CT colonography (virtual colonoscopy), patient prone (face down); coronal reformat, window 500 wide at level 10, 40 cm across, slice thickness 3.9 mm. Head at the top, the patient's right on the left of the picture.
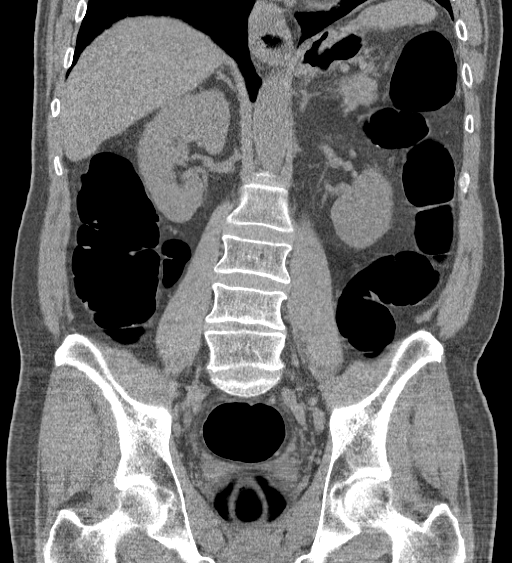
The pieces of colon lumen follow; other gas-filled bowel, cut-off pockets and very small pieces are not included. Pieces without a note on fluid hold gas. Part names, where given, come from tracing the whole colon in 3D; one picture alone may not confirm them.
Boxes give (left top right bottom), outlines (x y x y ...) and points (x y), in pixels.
Colon lumen: 10 pieces.
Ascending colon near the hepatic flexure, on the patient's right, at (73 154 158 318): 4.6 cm wide. Ascending colon, on the patient's right, at outline (96 314 107 316 111 319 114 318 117 321 122 321 125 325 103 327 97 321): 0.9 cm wide. Ascending colon, on the patient's right, at (110 330 137 340): 0.7 cm wide. Upper rectum or lowest sigmoid colon, near the midline, at (204 403 283 461): 4.3 cm wide. Rectum, near the midline, at (239 501 257 517): 1.1 cm wide. Descending colon near the sigmoid colon, on the patient's left, at outline (404 252 427 260 433 285 415 302 404 304 396 304 389 298 384 301 376 291 366 287 368 294 361 293 359 298 387 309 393 331 390 340 379 348 357 347 350 342 357 333 353 330 346 336 339 329 340 299 359 273 387 257 395 264 397 255): 3.3 cm wide. Transverse colon, on the patient's left, at (370 110 427 146): 2.7 cm wide. Descending colon running into the splenic flexure, on the patient's left, at (391 32 455 109): 4.7 cm wide. Descending colon, on the patient's left, at (403 144 453 205): 3.9 cm wide. Descending colon, on the patient's left, at (416 210 450 253): 2.6 cm wide.